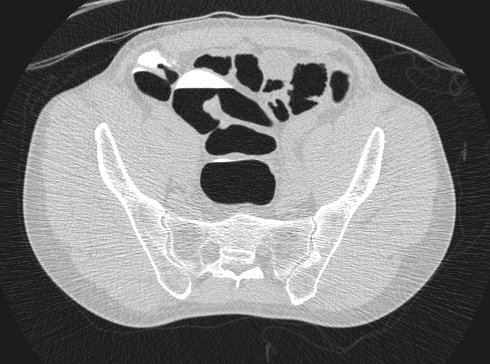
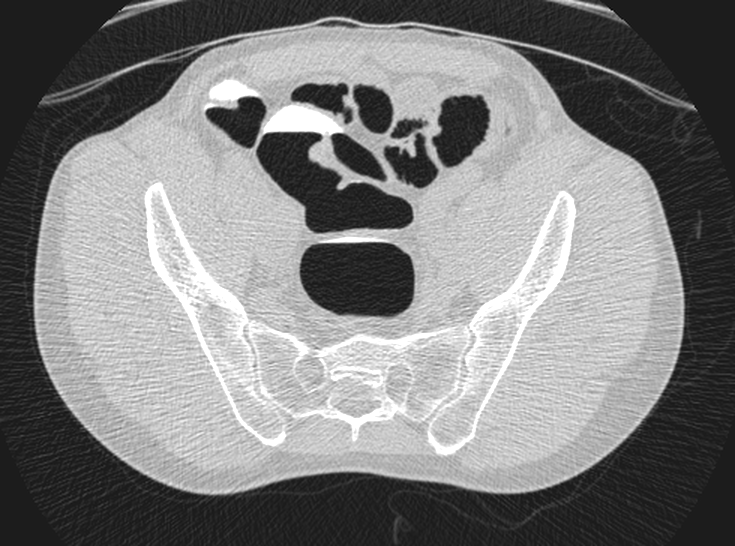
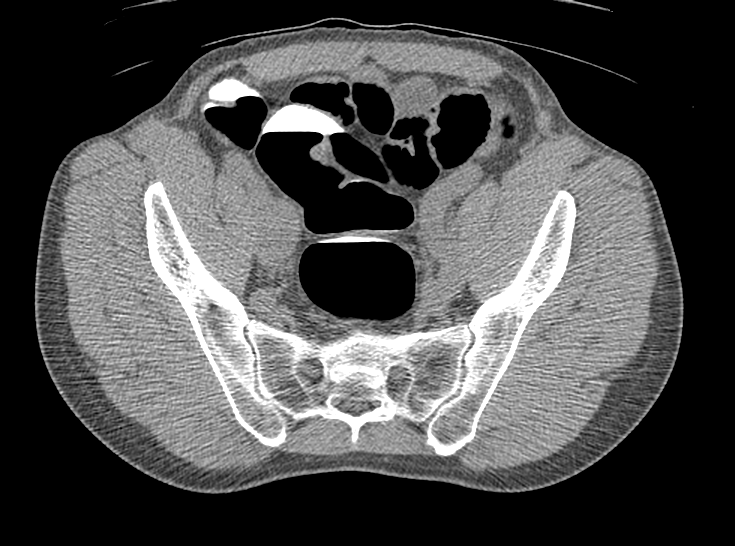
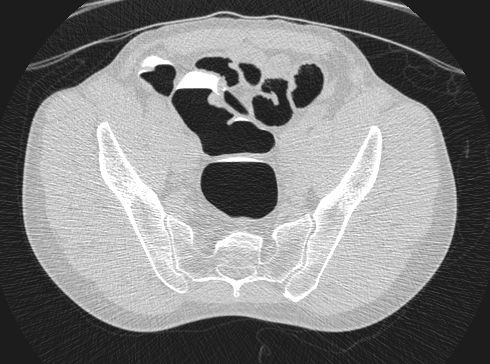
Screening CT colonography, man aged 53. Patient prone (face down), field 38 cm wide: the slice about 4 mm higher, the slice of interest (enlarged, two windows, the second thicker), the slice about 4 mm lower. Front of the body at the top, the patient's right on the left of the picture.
Height: about 9 cm below the iliac crests.
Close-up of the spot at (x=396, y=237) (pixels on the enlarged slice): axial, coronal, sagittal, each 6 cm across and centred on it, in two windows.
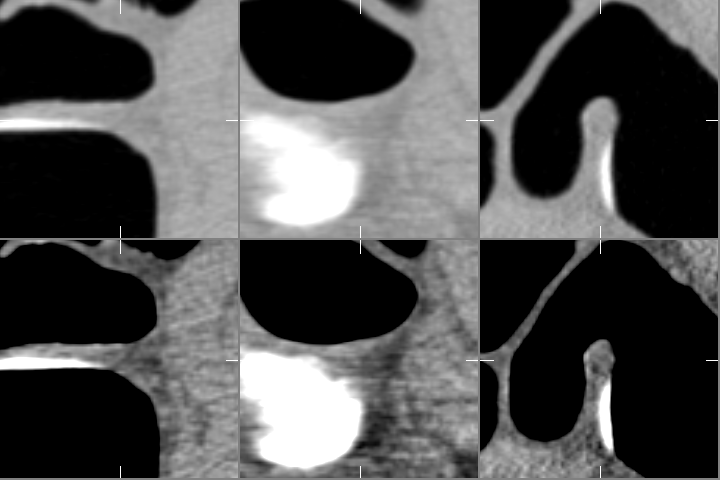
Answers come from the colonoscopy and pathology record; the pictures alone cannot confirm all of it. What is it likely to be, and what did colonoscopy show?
Probably not a polyp: none was recorded in this colon on CT or at same-day colonoscopy.